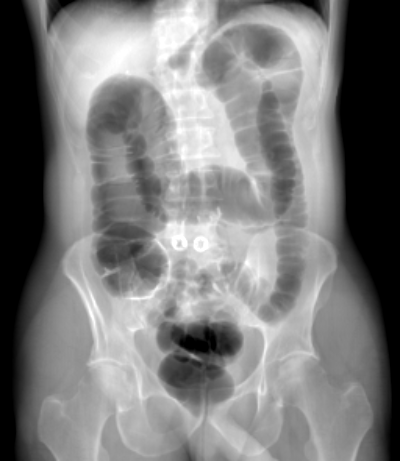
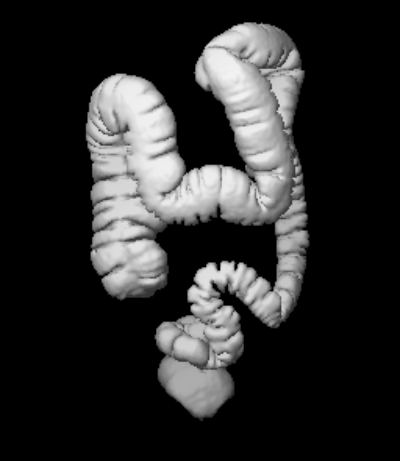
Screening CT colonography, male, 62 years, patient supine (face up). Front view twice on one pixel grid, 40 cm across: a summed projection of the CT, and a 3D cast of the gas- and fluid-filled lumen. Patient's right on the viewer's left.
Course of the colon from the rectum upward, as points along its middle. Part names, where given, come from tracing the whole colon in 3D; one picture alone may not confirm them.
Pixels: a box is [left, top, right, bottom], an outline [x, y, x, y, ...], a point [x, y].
Rectum: [196, 410] -> [180, 381] -> [182, 368] -> [199, 371].
Upper rectum or lowest sigmoid colon: [199, 371] -> [202, 345] -> [184, 332].
Sigmoid colon: [184, 332] -> [215, 340] -> [225, 337] -> [193, 341] -> [165, 336] -> [184, 351] -> [209, 360] -> [230, 346] -> [221, 318] -> [206, 289] -> [237, 279] -> [263, 306] -> [283, 305].
Junction of the sigmoid and descending colon: [283, 305] -> [291, 276] -> [292, 241] -> [291, 222].
Descending colon: [291, 222] -> [288, 185] -> [280, 154] -> [276, 121] -> [282, 90] -> [282, 66].
Splenic flexure: [282, 66] -> [267, 45] -> [246, 41].
Transverse colon: [246, 41] -> [217, 61] -> [234, 86] -> [254, 116] -> [266, 151] -> [274, 188] -> [245, 203] -> [215, 189] -> [179, 204] -> [154, 182] -> [151, 142] -> [144, 114].
Right colic (hepatic) flexure: [144, 114] -> [117, 100] -> [109, 126].
Ascending colon: [109, 126] -> [118, 161] -> [126, 190].
Cecum-ascending junction: [126, 190] -> [125, 228].
Cecum: [125, 228] -> [132, 260] -> [138, 268].
Length along the centre, lowest rectum to cecum: 170 cm. Gas 2,100 mL, fluid 80 mL. The lumen is widest in the cecum-ascending junction (4.6 cm). Above the top of the iliac crests, the splenic flexure rises 18 cm and the hepatic flexure 12 cm.